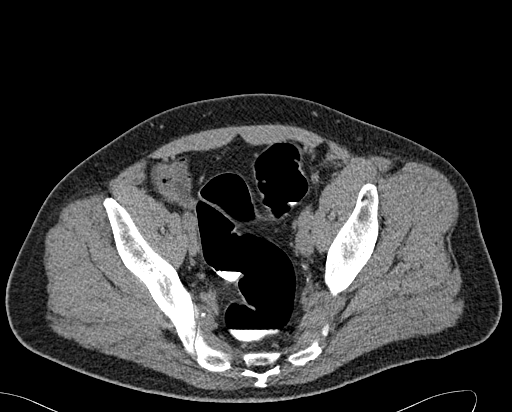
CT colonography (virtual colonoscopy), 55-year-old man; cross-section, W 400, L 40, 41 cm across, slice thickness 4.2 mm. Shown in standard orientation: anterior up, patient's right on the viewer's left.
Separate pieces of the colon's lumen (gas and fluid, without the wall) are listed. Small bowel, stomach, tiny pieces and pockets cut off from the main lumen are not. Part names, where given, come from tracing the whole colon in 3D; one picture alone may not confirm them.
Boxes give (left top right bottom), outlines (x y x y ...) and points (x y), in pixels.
Patient supine (lying on the back): fluid settles along the back wall.
The slice lies about 10 cm below the top of the iliac crests. The open lumen of the colon shows in 3 places.
| Part | Side | Place | Width | Content |
| --- | --- | --- | --- | --- |
| colon | across the midline | outline (200 203 231 224 230 235 264 240 287 258 293 292 289 312 278 331 253 339 240 338 231 331 226 314 232 305 246 307 253 313 257 307 240 288 239 282 245 276 241 270 235 279 229 280 207 261 199 224) | 4.0 cm | about 10% fluid, tagged bright, near 810 HU, up to 11 mm deep, fluid at (216 268 240 280) and (231 326 280 339) |
| colon | near the midline | outline (226 174 237 176 245 185 251 208 249 216 244 218 237 217 218 202 202 195 202 190 212 180) | 2.6 cm | filled with gas |
| colon | on the patient's left | outline (279 144 290 146 296 151 297 156 292 156 291 161 297 165 296 170 304 179 306 189 298 199 287 200 286 209 278 212 265 202 267 195 259 185 266 185 268 181 264 176 257 177 256 164 262 155) | 2.8 cm | no fluid |